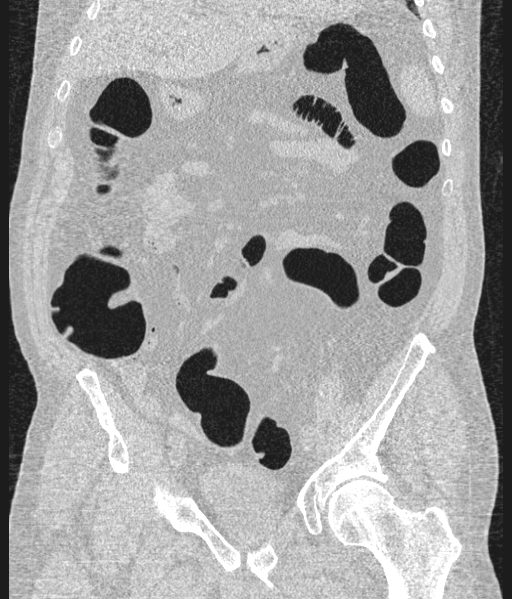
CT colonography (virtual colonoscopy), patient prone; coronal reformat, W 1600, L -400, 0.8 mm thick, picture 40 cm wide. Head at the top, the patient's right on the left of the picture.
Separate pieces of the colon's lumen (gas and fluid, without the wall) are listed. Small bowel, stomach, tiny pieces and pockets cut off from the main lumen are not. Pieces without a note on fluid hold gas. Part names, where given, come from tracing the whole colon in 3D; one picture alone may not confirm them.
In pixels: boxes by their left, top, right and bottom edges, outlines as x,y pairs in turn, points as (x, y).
12 separate pieces of colon lumen.
| Part | Side | Place | Width |
| --- | --- | --- | --- |
| cecum | on the patient's right | (l=51, t=256, r=144, b=357) | 3.8 cm |
| right colic (hepatic) flexure | on the patient's right | (l=90, t=78, r=151, b=136) | 3.8 cm |
| right colic (hepatic) flexure | on the patient's right | outline (93,128,115,136,117,138,112,144,112,146,96,143,93,141,91,138,91,130) | 1.1 cm |
| ascending colon near the cecum | on the patient's right | (l=101, t=247, r=119, b=255) | 0.5 cm |
| sigmoid colon | on the patient's right | outline (206,349,215,356,215,361,213,368,205,373,232,381,244,391,249,401,242,435,233,444,221,445,209,438,202,427,201,413,191,410,177,389,177,376,184,362) | 3.8 cm |
| sigmoid colon | near the midline | (l=252, t=418, r=290, b=469) | 2.3 cm |
| sigmoid colon | on the patient's left | outline (296,249,318,249,340,256,353,270,357,288,356,299,349,305,339,305,322,289,290,278,283,262,285,257) | 3.0 cm |
| descending colon running into the left colic (splenic) flexure | on the patient's left | outline (338,24,350,26,358,36,367,37,375,48,389,87,404,111,404,120,395,134,378,135,356,118,346,87,345,70,349,66,344,56,341,67,332,72,318,72,304,64,307,46,316,43,322,31) | 3.5 cm |
| descending colon | on the patient's left | outline (380,255,388,261,394,263,396,266,390,270,387,269,382,279,377,282,373,282,369,279,368,270,370,264) | 1.3 cm |
| descending colon | on the patient's left | (l=379, t=268, r=420, b=306) | 2.2 cm |
| descending colon | on the patient's left | (l=384, t=203, r=425, b=265) | 3.0 cm |
| descending colon | on the patient's left | (l=393, t=141, r=438, b=186) | 3.0 cm |